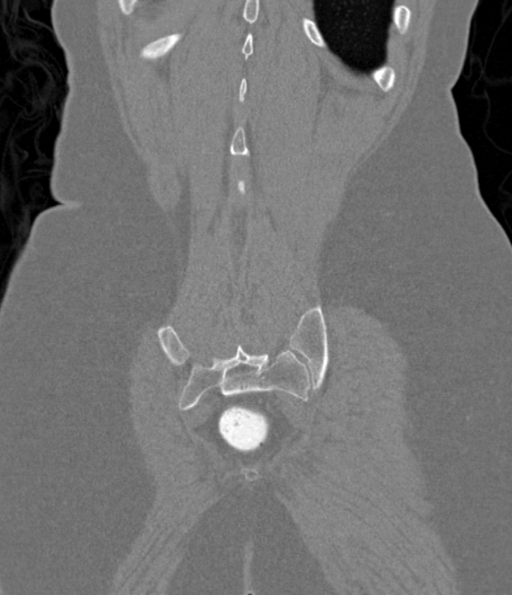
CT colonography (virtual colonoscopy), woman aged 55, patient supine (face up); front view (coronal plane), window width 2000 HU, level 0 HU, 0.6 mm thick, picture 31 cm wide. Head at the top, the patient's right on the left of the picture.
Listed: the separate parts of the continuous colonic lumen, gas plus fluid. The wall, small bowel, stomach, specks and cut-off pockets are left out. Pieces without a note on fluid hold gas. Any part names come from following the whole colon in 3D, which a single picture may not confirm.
Boxes give (left top right bottom), outlines (x y x y ...) and points (x y), in pixels.
One piece of colon lumen.
1. Rectum near the sigmoid colon, near the midline: (219 407 269 451); 2.5 cm wide; filled with fluid, contrast-tagged, about 880 HU.